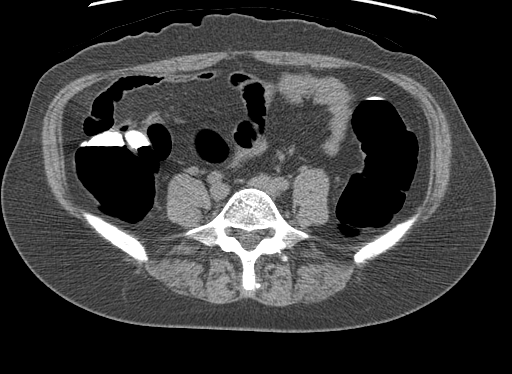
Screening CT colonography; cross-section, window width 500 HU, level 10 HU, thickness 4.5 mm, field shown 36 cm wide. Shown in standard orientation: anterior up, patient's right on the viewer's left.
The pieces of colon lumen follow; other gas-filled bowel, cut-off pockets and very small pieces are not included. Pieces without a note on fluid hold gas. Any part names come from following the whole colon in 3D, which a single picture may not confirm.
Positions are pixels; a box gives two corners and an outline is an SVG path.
Patient prone (face down): fluid settles along the anterior wall.
Level: at the top of the iliac crests. Colon lumen: 4 pieces.
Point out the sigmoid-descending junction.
On the patient's left, outline M368 101L389 104L416 142L412 176L406 186L397 190L404 195L402 203L389 213L386 222L375 226L340 220L337 215L339 201L353 177L373 180L365 171L368 154L353 125L357 108Z, 3.5 cm wide, gas-filled; some tagged residue lies along the wall.
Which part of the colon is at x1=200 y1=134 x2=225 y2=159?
Sigmoid colon, 1.6 cm wide.
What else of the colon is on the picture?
Cecum, on the patient's right, x1=76 y1=132 x2=153 y2=221, 4.0 cm wide, fluid fills about 10%, tagged (1440 HU), up to 12 mm deep, fluid at x1=82 y1=132 x2=124 y2=148.
Cecum, on the patient's right, outline M137 133L141 134L145 138L147 142L146 147L151 151L156 162L155 169L152 168L142 156L137 146Z, 0.7 cm wide, 40% of it is fluid, tagged bright, near 1140 HU, up to 12 mm deep, fluid at x1=137 y1=133 x2=147 y2=149.